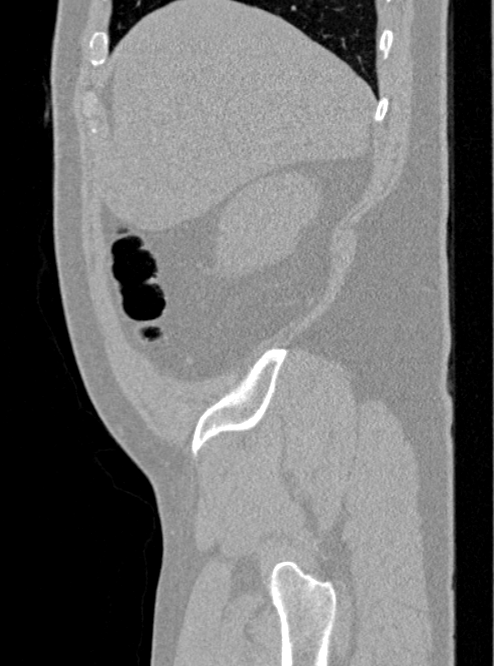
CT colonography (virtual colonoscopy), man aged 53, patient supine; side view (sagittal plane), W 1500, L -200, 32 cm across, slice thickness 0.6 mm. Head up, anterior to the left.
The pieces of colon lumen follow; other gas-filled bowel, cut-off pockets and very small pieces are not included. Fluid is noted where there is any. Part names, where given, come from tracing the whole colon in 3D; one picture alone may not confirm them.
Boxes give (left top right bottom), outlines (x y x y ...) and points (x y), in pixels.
The plane lies 11 cm right of the midline. Colon lumen: one piece.
1. Ascending colon: outline (131 237 139 240 137 249 148 253 154 263 154 271 142 283 151 285 156 292 161 293 164 304 154 318 137 319 125 311 122 285 113 271 114 243); 2.3 cm wide.